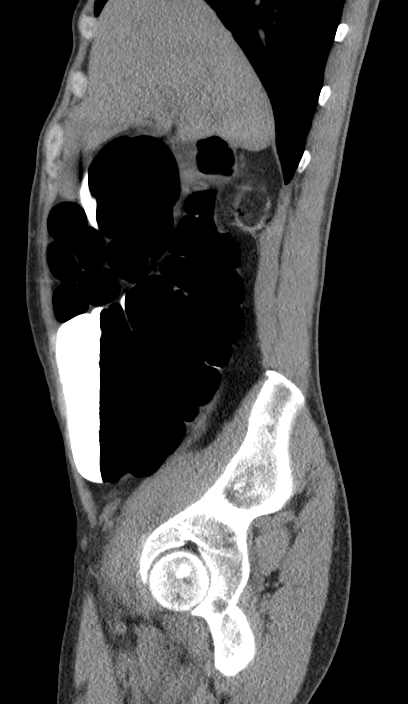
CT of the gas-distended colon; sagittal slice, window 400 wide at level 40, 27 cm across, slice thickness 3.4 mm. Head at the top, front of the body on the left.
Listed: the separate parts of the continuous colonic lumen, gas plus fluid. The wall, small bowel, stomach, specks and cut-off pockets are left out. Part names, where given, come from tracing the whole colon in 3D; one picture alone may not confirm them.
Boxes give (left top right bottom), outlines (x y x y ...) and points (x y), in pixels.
The fluid lies against the front wall of the bowel, so the patient is prone (face down).
The plane lies 6 cm right of the midline. 2 separate pieces of colon lumen.
1. Stretch from the ascending colon to the cecum: outline (198 194 209 200 214 231 233 243 235 265 221 263 239 281 238 302 224 303 239 310 239 330 233 341 216 336 229 347 221 365 201 361 217 378 204 402 188 401 196 409 191 417 147 384 183 425 169 452 156 449 163 458 151 472 88 479 74 460 59 331 96 307 108 311 118 305 134 334 122 299 152 276 165 280 172 294 190 298 162 267 169 257 194 255 173 252 172 245 186 217 203 219 204 211 188 210); 6.3 cm wide; 20% of it is fluid, contrast-tagged, about 930 HU, up to 34 mm deep, fluid at (58 307 107 481).
2. Transverse colon: (80 137 178 254); 5.1 cm wide; about 10% fluid, tagged bright, near 610 HU, up to 14 mm deep, fluid at (80 173 100 227).